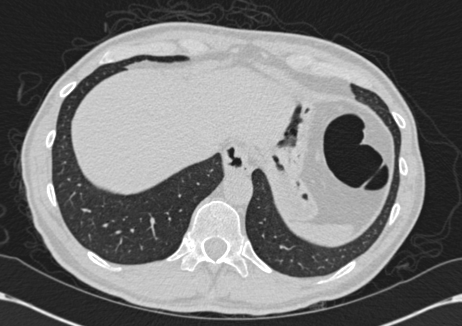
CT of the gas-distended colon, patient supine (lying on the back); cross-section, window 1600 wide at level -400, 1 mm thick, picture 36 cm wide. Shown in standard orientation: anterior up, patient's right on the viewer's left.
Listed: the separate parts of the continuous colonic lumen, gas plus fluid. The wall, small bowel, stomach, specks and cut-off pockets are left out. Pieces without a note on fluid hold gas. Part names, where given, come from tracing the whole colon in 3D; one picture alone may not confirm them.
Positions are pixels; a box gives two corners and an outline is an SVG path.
The slice lies about 18 cm above the top of the iliac crests. The open lumen of the colon shows in one place.
Left colic (splenic) flexure, on the patient's left, at x1=324 y1=115 x2=387 y2=189: 3.2 cm wide.